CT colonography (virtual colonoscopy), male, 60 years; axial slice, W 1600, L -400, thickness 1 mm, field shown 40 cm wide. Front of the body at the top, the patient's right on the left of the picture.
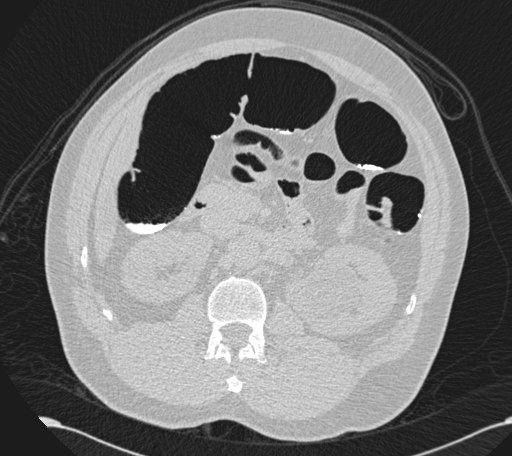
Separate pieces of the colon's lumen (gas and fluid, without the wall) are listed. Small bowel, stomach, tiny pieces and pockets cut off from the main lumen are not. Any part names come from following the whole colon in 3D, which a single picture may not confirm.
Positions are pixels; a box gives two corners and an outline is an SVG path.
Position: supine (lying on the back), as the fluid layers on the back side.
Level: about 8 cm above the iliac crests. 4 separate pieces of colon lumen.
1. Loop of colon, across the midline: outline M257 53L261 57L301 62L325 73L335 88L327 110L309 126L282 133L275 127L247 121L244 111L249 98L243 94L237 102L238 112L228 113L231 124L209 136L213 145L196 187L181 211L174 213L173 218L167 215L166 225L157 231L137 233L129 229L125 225L129 219L123 218L118 208V188L127 172L132 183L136 172H141L133 163L153 95L178 74L206 61L240 54H250L246 68L250 79Z; 5.5 cm wide; under 5% fluid, tagged (600 HU), up to 10 mm deep, fluid at x1=276 y1=128 x2=290 y2=133 and x1=125 y1=221 x2=166 y2=233.
2. Loop of colon, on the patient's left: x1=335 y1=99 x2=406 y2=169; 4.7 cm wide; a little fluid, tagged (1400 HU), up to 5 mm deep, fluid at x1=358 y1=163 x2=381 y2=169.
3. Loop of colon, on the patient's left: outline M390 172L416 178L423 187L422 203L416 214L417 219L406 231L394 228L391 214L394 204L388 196L380 197L377 203L380 206L367 203V194L373 178Z; 2.6 cm wide; filled with gas.
4. Loop of colon, on the patient's left: x1=369 y1=211 x2=381 y2=220; 0.7 cm wide; gas-filled, no fluid.